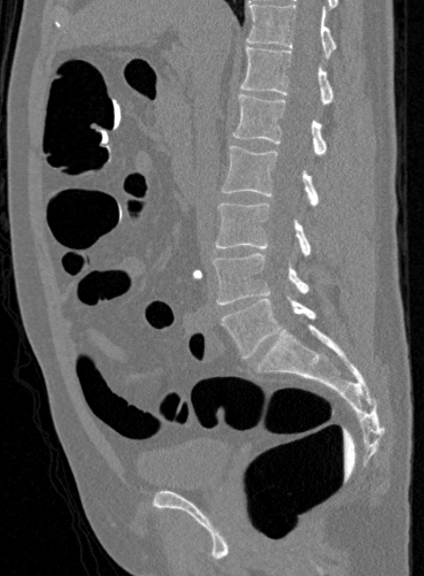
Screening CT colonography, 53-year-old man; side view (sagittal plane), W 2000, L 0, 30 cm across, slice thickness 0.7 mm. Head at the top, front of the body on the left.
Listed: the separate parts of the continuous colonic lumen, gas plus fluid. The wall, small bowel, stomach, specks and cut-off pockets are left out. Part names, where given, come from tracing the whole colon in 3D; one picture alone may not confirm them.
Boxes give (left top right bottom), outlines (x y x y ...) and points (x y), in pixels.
Position: supine, as the fluid layers on the posterior side.
The plane lies in the midline. The open lumen of the colon shows in 7 places.
1. Transverse colon running into the right colic (hepatic) flexure: (43 60 120 174); 3.8 cm wide; about 5% fluid, contrast-tagged, about 1290 HU, up to 7 mm deep, fluid at (111 99 120 128) and (99 130 110 150).
2. Transverse colon: (47 190 121 248); 4.0 cm wide; gas only.
3. Sigmoid colon: outline (173 393 177 395 179 400 175 409 173 419 170 420 167 419 165 415 161 412 160 407 162 402 168 395); 1.1 cm wide; gas-filled, no fluid.
4. Sigmoid colon: (176 404 187 422); 0.6 cm wide; no fluid.
5. Sigmoid colon: (191 377 263 429); 2.7 cm wide; gas-filled, no fluid.
6. Rectum: outline (330 425 344 427 353 440 355 462 347 481 319 503 297 513 293 527 283 536 266 535 254 526 250 516 247 469 272 448 313 435); 4.8 cm wide; about 10% fluid, tagged (880 HU), up to 10 mm deep, fluid at (341 428 355 482).
7. Rectosigmoid region: (265 389 329 432); 3.0 cm wide; filled with gas.